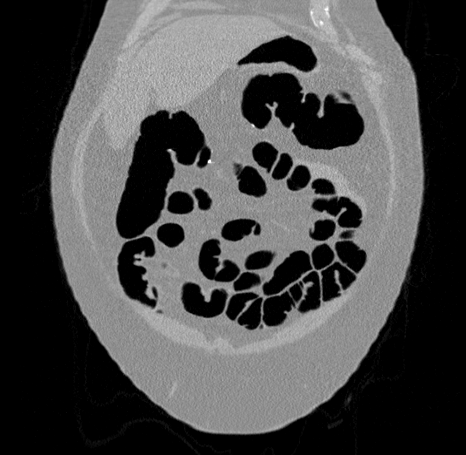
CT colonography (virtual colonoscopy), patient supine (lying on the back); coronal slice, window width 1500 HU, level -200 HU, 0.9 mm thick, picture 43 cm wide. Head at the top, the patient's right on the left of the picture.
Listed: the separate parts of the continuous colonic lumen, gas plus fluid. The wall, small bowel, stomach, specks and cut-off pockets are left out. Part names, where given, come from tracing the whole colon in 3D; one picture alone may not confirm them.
Positions are pixels; a box gives two corners and an outline is an SVG path.
2 separate pieces of colon lumen.
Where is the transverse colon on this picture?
On the patient's right, outline M161 111L167 112L168 119L181 111L193 119L203 136L201 148L208 149L209 158L204 165H198L201 148L190 164H184L175 150L167 148L173 171L164 188L158 216L141 233L125 237L118 230L117 214L136 143L142 134L141 125Z, 3.8 cm wide, gas-filled, no fluid; on the patient's left, outline M281 73L297 80L301 104L307 94L315 95L319 101L315 114L319 119L325 114L327 96L337 104L354 105L363 126L356 141L329 149L302 144L293 131L295 123L285 125L276 115L275 100L271 105L264 104L270 118L262 127L246 118L242 103L251 79Z, 3.6 cm wide, no fluid.